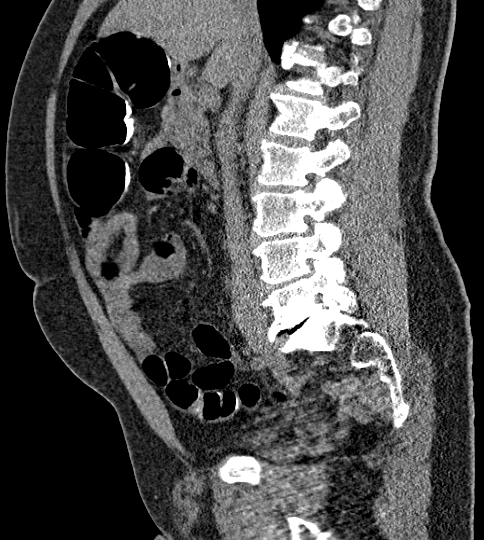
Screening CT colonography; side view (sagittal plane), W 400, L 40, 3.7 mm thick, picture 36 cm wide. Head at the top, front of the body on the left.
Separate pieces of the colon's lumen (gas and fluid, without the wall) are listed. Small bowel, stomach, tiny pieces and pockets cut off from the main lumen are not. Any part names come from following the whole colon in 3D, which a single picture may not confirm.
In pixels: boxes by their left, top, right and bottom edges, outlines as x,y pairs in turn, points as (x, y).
The fluid lies against the back wall of the bowel, so the patient is supine (face up).
The plane lies 2 cm right of the midline. Colon lumen: 8 pieces.
Colonic loop at (l=68, t=80, r=132, b=146): 3.9 cm wide, 5% of it is fluid, tagged bright, near 900 HU, up to 9 mm deep, fluid at (l=121, t=102, r=132, b=140). Colonic loop at (l=68, t=150, r=129, b=205): 4.0 cm wide, fluid fills about 5%, contrast-tagged, about 510 HU, up to 7 mm deep, fluid at (l=120, t=163, r=129, b=194). Colonic loop at outline (89,49,95,55,105,70,111,86,106,86,95,81,75,76,74,74,76,68): 1.7 cm wide, gas only. Colonic loop at outline (121,33,132,34,131,44,136,49,140,41,144,40,164,55,168,71,167,85,151,105,143,106,133,100,132,92,139,82,131,81,123,88,101,51,101,41): 2.6 cm wide, gas only. Colonic loop at (l=167, t=382, r=196, b=405): 1.4 cm wide, gas-filled, no fluid. Colonic loop at (l=204, t=394, r=218, b=417): 0.9 cm wide, no fluid. Colonic loop at (l=224, t=392, r=234, b=413): 0.7 cm wide, gas-filled, no fluid. Colonic loop at (l=241, t=386, r=256, b=403): 1.0 cm wide, no fluid.